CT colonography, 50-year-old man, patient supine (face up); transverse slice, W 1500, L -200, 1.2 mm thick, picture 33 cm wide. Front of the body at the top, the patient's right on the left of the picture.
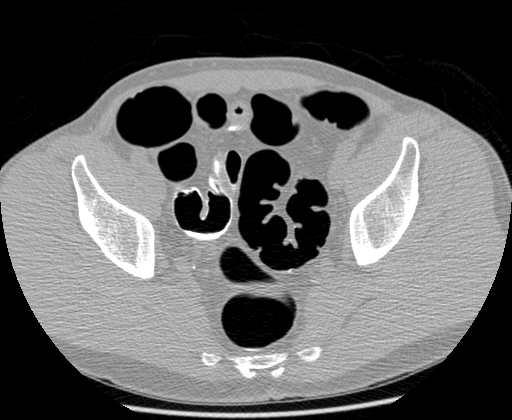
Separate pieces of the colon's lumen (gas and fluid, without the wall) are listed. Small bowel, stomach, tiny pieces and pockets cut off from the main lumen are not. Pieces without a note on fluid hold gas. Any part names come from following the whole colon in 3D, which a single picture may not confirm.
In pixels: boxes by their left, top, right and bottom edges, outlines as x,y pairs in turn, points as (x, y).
Height: about 12 cm below the iliac crests. Colon lumen: 6 pieces.
Cecum, on the patient's right, at (l=117, t=86, r=191, b=146): 3.7 cm wide. Upper rectum or lowest sigmoid colon, near the midline, at outline (230,248,237,248,260,270,260,272,265,274,263,275,264,276,269,277,261,279,246,279,245,281,237,281,229,278,224,273,228,271,223,270,221,266,221,258,224,252): 1.6 cm wide. Upper rectum or lowest sigmoid colon, near the midline, at (l=222, t=297, r=294, b=350): 3.1 cm wide. Sigmoid colon, near the midline, at outline (262,150,274,151,289,169,283,184,271,185,278,196,258,201,272,207,260,221,263,225,275,215,286,225,283,246,298,248,295,229,303,225,294,221,286,208,298,192,300,180,316,180,326,193,324,205,309,207,313,212,324,211,329,218,324,242,315,246,316,255,296,267,272,268,261,259,262,246,251,247,239,229,238,202,245,165,251,155): 2.3 cm wide. Sigmoid colon, near the midline, at (l=251, t=94, r=297, b=145): 2.5 cm wide. Sigmoid colon, on the patient's left, at (l=302, t=91, r=368, b=128): 2.0 cm wide.
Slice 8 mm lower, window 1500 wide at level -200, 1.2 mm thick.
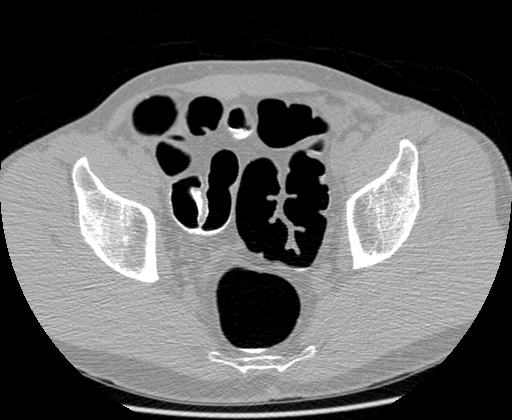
Colon lumen: 4 pieces.
Cecum, on the patient's right, at (l=134, t=96, r=176, b=133): 2.3 cm wide. Rectum near the sigmoid colon, near the midline, at (l=217, t=268, r=299, b=353): 4.9 cm wide, under 5% fluid, contrast-tagged, about 580 HU, up to 5 mm deep, fluid at (l=240, t=346, r=271, b=353). Sigmoid colon, near the midline, at (l=236, t=151, r=328, b=266): 2.2 cm wide, gas, with bright residue at its wall. Sigmoid colon, near the midline, at (l=258, t=99, r=326, b=147): 2.7 cm wide.
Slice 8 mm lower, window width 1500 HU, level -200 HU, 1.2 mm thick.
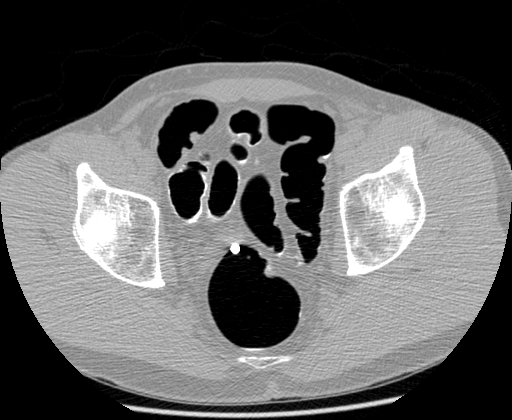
3 separate pieces of colon lumen.
Rectum near the sigmoid colon, near the midline, at (l=208, t=245, r=299, b=352): 4.8 cm wide, a little fluid, up to 5 mm deep, fluid at (l=238, t=346, r=272, b=352). Sigmoid colon, near the midline, at outline (258,176,262,177,269,187,268,194,272,199,272,210,275,214,272,225,280,231,282,240,282,248,279,251,275,250,273,244,267,245,255,235,245,220,241,207,242,196,247,185): 2.0 cm wide. Sigmoid colon, on the patient's left, at outline (279,105,317,111,328,116,334,126,330,150,316,158,325,168,320,180,322,206,317,214,316,253,307,262,296,236,313,234,288,215,287,204,301,200,284,195,281,180,289,174,282,170,281,159,289,147,305,144,312,137,302,134,284,143,274,140,269,134,268,111): 2.2 cm wide.